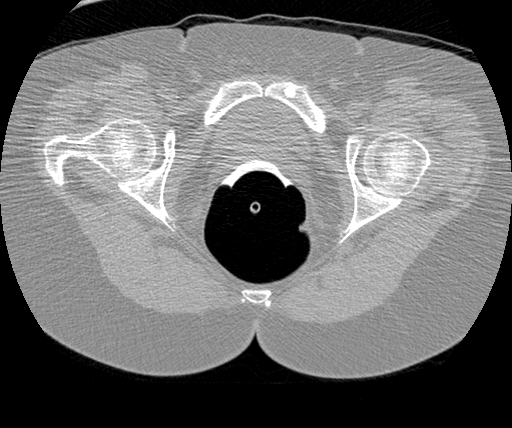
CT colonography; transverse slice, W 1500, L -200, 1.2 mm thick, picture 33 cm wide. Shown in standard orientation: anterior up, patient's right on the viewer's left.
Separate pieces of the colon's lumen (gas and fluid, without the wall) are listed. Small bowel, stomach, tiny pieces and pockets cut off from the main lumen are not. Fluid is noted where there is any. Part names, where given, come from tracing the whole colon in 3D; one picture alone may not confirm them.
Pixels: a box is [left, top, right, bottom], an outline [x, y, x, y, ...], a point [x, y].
The fluid lies against the front wall of the bowel, so the patient is prone.
Height: about 13 cm below the iliac crests. Colon lumen: one piece.
1. Rectum, across the midline: [205, 159, 309, 282]; 5.9 cm wide; 10% of it is fluid, tagged bright, near 700 HU, fluid at outline [256, 159, 273, 164, 280, 173, 292, 183, 292, 185, 285, 187, 285, 185, 283, 185, 281, 181, 273, 174, 266, 171, 256, 170, 246, 173, 240, 178, 238, 177, 233, 185, 222, 186, 222, 181, 238, 166].